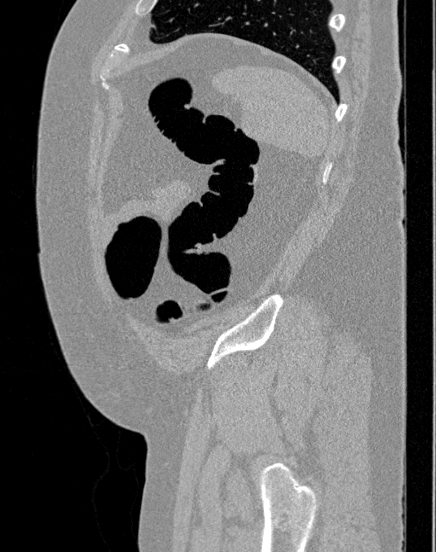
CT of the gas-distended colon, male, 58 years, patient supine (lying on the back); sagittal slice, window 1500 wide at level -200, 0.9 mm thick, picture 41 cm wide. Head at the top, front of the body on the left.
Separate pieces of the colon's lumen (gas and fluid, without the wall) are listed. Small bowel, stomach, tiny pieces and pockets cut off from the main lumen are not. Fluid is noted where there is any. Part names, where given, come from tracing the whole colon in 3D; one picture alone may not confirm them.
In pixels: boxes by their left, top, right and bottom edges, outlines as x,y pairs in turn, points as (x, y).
The plane lies 13 cm left of the midline. 4 separate pieces of colon lumen.
Sigmoid colon at (l=105, t=217, r=160, b=298): 4.7 cm wide. Descending colon at outline (175,78,191,90,185,109,202,113,205,125,210,115,228,119,258,148,256,162,248,166,257,175,246,182,253,193,245,213,222,236,213,232,211,241,181,251,227,259,227,285,210,292,173,268,169,227,190,203,202,207,207,192,220,195,209,180,221,174,213,170,226,160,191,159,158,127,151,93): 3.6 cm wide, under 5% fluid, up to 6 mm deep, fluid at (l=252, t=168, r=257, b=180). Sigmoid-descending junction at (l=157, t=301, r=181, b=321): 1.5 cm wide. Sigmoid-descending junction at (l=212, t=292, r=226, b=301): 0.7 cm wide.